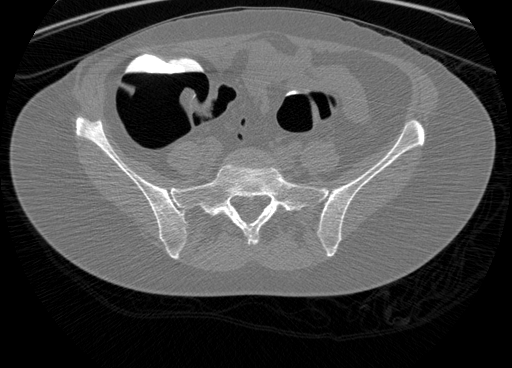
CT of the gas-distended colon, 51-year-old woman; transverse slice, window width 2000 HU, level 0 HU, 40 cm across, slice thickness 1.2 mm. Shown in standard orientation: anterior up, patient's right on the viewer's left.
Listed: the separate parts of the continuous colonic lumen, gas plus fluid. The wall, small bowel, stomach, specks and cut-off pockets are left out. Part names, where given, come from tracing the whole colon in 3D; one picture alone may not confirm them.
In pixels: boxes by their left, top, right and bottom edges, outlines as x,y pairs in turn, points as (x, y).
Patient prone (lying on the front): fluid settles along the front wall.
Height: about 3 cm below the iliac crests. 3 separate pieces of colon lumen.
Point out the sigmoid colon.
On the patient's left, (l=277, t=91, r=311, b=131), 2.5 cm wide, fluid fills about 5%, tagged (1100 HU), up to 5 mm deep, fluid at (l=287, t=91, r=297, b=96); on the patient's left, outline (311,93,322,93,326,97,330,113,328,116,321,118,319,107,310,94), 0.9 cm wide, filled with gas.
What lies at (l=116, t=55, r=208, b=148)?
Cecum, 4.6 cm wide, fluid fills about 20%, contrast-tagged, about 1560 HU, up to 18 mm deep, fluid at (l=126, t=55, r=203, b=77).